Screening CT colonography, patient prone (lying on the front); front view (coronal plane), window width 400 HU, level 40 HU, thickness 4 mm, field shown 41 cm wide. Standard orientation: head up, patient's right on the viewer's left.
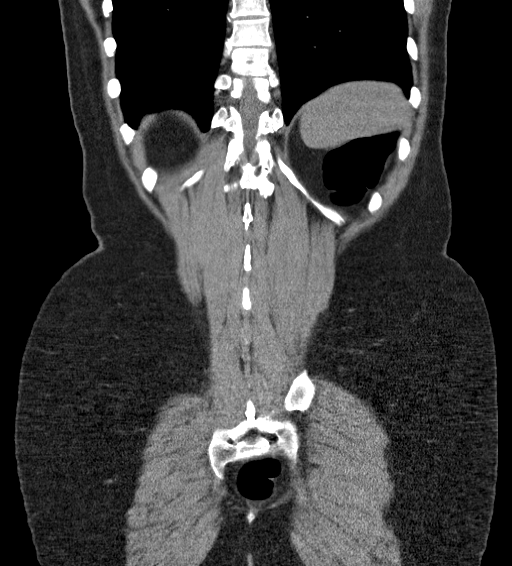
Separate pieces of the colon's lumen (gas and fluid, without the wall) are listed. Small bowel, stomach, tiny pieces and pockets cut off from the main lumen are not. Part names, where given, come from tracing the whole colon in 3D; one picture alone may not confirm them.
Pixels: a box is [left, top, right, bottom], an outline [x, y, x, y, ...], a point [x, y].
2 separate pieces of colon lumen.
1. Rectum, near the midline: [240, 462, 276, 496]; 2.0 cm wide; filled with gas.
2. Descending colon, on the patient's left: outline [390, 136, 391, 145, 383, 156, 374, 183, 370, 186, 364, 185, 363, 190, 355, 197, 340, 200, 338, 195, 341, 191, 326, 184, 324, 167, 328, 154, 356, 140]; 3.6 cm wide; gas only.